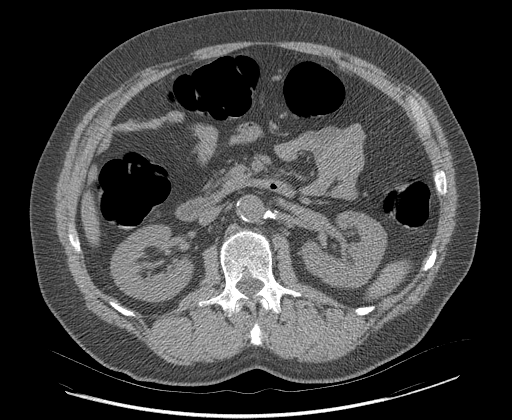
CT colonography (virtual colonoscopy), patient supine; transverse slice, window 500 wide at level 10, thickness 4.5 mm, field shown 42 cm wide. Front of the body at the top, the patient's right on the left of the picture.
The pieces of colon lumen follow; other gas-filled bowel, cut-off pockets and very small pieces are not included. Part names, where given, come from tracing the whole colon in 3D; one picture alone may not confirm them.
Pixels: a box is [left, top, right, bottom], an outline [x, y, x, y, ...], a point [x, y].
Level: about 8 cm above the iliac crests. 5 separate pieces of colon lumen.
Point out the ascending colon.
On the patient's right, outline [131, 155, 140, 157, 151, 166, 162, 168, 164, 172, 149, 168, 156, 178, 169, 183, 169, 190, 160, 202, 150, 206, 138, 223, 125, 224, 110, 209, 107, 210, 110, 217, 105, 216, 102, 204, 107, 190, 100, 181, 100, 174, 106, 164, 117, 160, 125, 165, 125, 174, 131, 176, 132, 166, 136, 169, 144, 166, 138, 160, 128, 160, 127, 157], 3.6 cm wide, gas-filled, no fluid.
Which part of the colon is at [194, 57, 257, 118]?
Transverse colon, 3.3 cm wide, gas-filled, no fluid.
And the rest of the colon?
Transverse colon near the right colic (hepatic) flexure, on the patient's right, [174, 76, 195, 107], 1.5 cm wide, gas-filled, no fluid.
Transverse colon, on the patient's left, [284, 64, 343, 113], 3.4 cm wide, filled with gas.
Descending colon, on the patient's left, [399, 183, 428, 224], 2.1 cm wide, gas only.